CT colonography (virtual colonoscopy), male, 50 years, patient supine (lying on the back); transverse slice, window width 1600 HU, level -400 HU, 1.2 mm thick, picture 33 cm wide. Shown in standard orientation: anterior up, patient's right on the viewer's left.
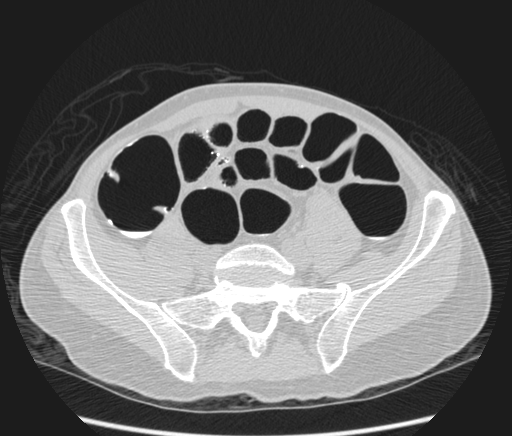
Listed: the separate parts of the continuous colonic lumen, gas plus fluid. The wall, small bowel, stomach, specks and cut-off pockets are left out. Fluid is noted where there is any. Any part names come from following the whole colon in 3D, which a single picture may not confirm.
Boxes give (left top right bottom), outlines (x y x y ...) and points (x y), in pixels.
The slice lies about 5 cm below the top of the iliac crests. Colon lumen: 8 pieces.
1. Ascending colon near the cecum, on the patient's right: (98 136 179 236); 3.7 cm wide; under 5% fluid, contrast-tagged, about 1200 HU, up to 5 mm deep, fluid at (120 229 153 236).
2. Sigmoid colon, on the patient's right: (182 189 238 243); 3.3 cm wide.
3. Cecum, near the midline: (222 167 235 184); 0.8 cm wide.
4. Sigmoid colon, near the midline: (240 189 289 232); 2.7 cm wide.
5. Sigmoid colon, on the patient's left: outline (328 113 349 120 355 125 355 130 344 138 325 158 308 160 303 154 303 148 311 133 312 123 318 117); 2.2 cm wide.
6. Sigmoid colon, on the patient's left: outline (348 151 350 151 350 155 342 177 334 181 323 180 320 174 320 169 323 169 331 165); 1.1 cm wide.
7. Sigmoid-descending junction, on the patient's left: (339 184 405 235); 3.2 cm wide.
8. Sigmoid colon, on the patient's left: (353 135 398 180); 2.2 cm wide.